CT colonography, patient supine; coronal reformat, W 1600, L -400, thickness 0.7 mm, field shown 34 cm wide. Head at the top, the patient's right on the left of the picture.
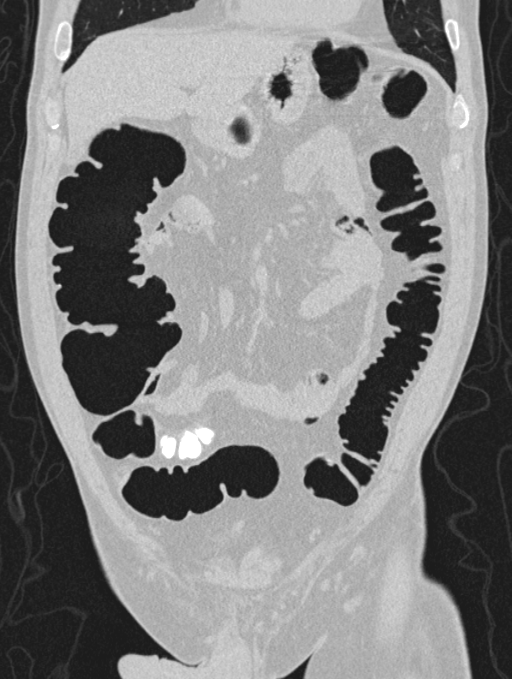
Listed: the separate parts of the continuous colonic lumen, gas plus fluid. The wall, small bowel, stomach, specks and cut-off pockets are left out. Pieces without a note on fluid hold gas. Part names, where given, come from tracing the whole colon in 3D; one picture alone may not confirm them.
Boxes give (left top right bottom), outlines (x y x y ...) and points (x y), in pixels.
Colon lumen: 13 pieces.
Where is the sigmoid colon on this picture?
On the patient's right, (93 411 154 458), 2.5 cm wide; on the patient's right, outline (230 446 259 447 274 459 278 474 270 492 257 498 242 488 233 497 226 484 220 482 219 503 202 512 189 509 180 519 163 513 158 517 147 515 135 509 123 495 132 472 139 467 151 467 156 472 166 469 171 475 174 467 179 466 187 473 190 467), 2.9 cm wide; on the patient's right, (161 436 175 457), 0.9 cm wide, filled with fluid, contrast-tagged, about 1170 HU; on the patient's right, (178 428 212 457), 1.4 cm wide, fluid-filled, almost no gas, tagged bright, near 1140 HU; on the patient's left, outline (316 459 323 460 328 466 336 465 352 484 357 494 352 503 343 505 336 500 319 497 311 486 305 485 306 467), 2.1 cm wide; sigmoid colon near the descending colon, on the patient's left, outline (344 453 369 467 372 471 369 475 369 480 364 485 361 485 357 478 342 462 342 455), 1.0 cm wide.
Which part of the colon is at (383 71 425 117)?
Left colic (splenic) flexure, 2.2 cm wide.
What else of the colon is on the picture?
Ascending colon running into the cecum, on the patient's right, outline (122 125 170 137 184 153 182 171 168 185 154 176 156 195 145 212 135 210 132 220 140 235 127 251 138 254 131 262 142 264 143 271 126 279 137 288 153 276 163 282 174 307 155 321 176 323 180 337 155 366 145 368 149 374 132 402 104 415 80 403 63 367 61 345 73 330 111 336 119 327 73 323 70 312 59 307 56 293 62 285 54 274 62 268 53 260 74 246 59 247 49 224 56 208 69 206 57 200 61 181 78 177 82 162 100 169 103 163 89 154 91 144), 4.9 cm wide.
Transverse colon, on the patient's left, (313 41 366 98), 2.6 cm wide.
Descending colon near the sigmoid colon, on the patient's left, outline (428 276 439 279 424 280 439 287 432 291 440 299 438 315 433 331 419 335 431 343 419 345 426 355 410 370 407 385 399 386 402 392 388 391 397 400 384 407 389 415 380 416 387 430 384 444 376 451 378 460 368 458 344 445 349 440 339 432 339 417 366 379 365 371 384 356 384 340 401 332 388 320 388 305 403 302 397 294 410 289 405 284), 2.7 cm wide.
Descending colon, on the patient's left, outline (395 147 407 154 417 169 417 172 412 174 412 178 420 179 421 182 416 184 413 190 417 192 425 189 426 196 405 205 380 211 377 203 385 191 373 180 371 157), 2.8 cm wide.
Descending colon, on the patient's left, outline (424 202 432 204 434 214 430 218 419 221 418 225 440 228 440 232 427 241 429 243 436 242 441 248 425 251 410 259 405 250 400 251 392 247 392 243 401 235 401 232 385 229 381 222 389 216 411 212), 1.8 cm wide.
Descending colon, on the patient's left, (427 264 443 272), 0.6 cm wide.